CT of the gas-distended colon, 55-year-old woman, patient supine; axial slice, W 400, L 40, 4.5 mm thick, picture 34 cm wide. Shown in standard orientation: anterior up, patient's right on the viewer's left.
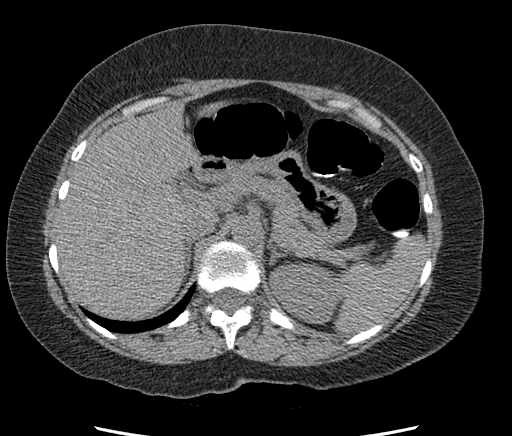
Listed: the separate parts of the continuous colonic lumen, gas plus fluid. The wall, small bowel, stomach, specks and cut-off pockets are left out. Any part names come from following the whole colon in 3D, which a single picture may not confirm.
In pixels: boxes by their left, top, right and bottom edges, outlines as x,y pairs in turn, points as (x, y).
Height: about 12 cm above the iliac crests. 5 separate pieces of colon lumen.
1. Right colic (hepatic) flexure, near the midline: (l=195, t=122, r=218, b=152); 1.2 cm wide; no fluid.
2. Transverse colon running into the right colic (hepatic) flexure, near the midline: (l=218, t=105, r=285, b=156); 2.8 cm wide; filled with gas.
3. Transverse colon, on the patient's left: (l=288, t=117, r=297, b=134); 0.6 cm wide; no fluid.
4. Transverse colon near the splenic flexure, on the patient's left: (l=308, t=120, r=380, b=173); 2.6 cm wide; gas, with bright residue at its wall.
5. Descending colon near the splenic flexure, on the patient's left: (l=374, t=180, r=417, b=227); 2.6 cm wide; gas only.